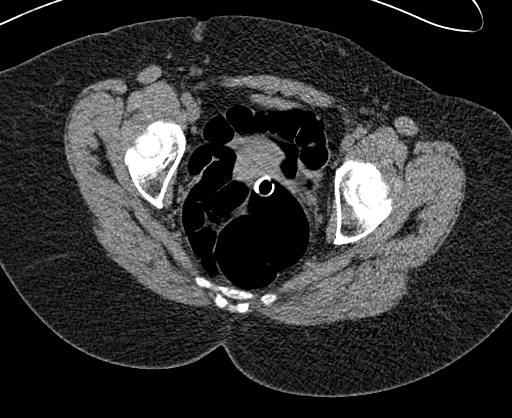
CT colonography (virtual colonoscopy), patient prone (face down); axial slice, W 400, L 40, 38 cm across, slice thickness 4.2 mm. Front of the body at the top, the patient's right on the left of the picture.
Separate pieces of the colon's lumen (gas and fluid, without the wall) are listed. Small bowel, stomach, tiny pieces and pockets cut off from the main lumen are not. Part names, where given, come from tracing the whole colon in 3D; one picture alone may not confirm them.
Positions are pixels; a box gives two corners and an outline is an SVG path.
The slice lies about 12 cm below the iliac crests. One piece of colon lumen.
Rectum near the sigmoid colon, near the midline, at outline M275 184L299 206L307 227L306 243L301 254L285 266L279 267L264 258V265L274 277L265 284L245 287L234 282L223 269L217 253L220 234L238 218L255 231L258 221L253 194L267 199L275 191Z: 3.8 cm wide, gas, with bright residue at its wall.